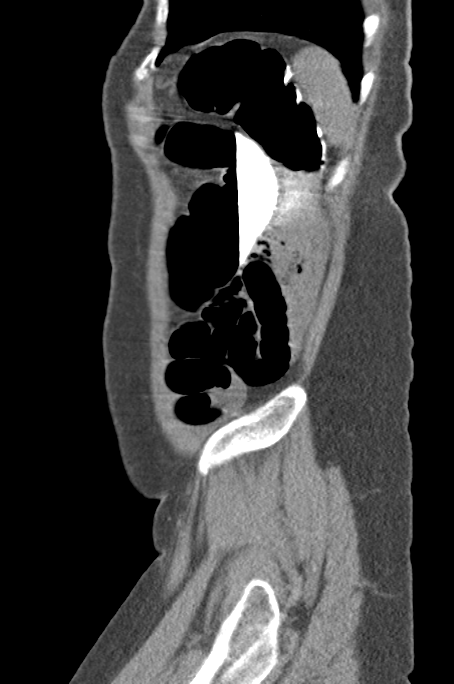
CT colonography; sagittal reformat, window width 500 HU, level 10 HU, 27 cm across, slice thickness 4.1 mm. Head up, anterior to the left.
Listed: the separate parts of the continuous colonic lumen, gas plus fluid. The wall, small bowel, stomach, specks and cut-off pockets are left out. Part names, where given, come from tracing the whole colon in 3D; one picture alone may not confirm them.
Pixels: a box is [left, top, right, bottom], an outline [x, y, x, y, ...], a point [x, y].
Patient supine (face up): fluid settles along the posterior wall.
The plane lies 11 cm left of the midline. Colon lumen: 2 pieces.
1. Transverse colon: outline [179, 124, 210, 127, 219, 134, 230, 132, 249, 139, 267, 158, 275, 188, 267, 222, 243, 261, 236, 263, 223, 283, 209, 287, 208, 297, 190, 305, 179, 301, 174, 290, 169, 253, 172, 233, 182, 218, 192, 216, 190, 205, 204, 186, 227, 185, 225, 176, 236, 162, 208, 167, 174, 159, 166, 151, 166, 142]; 4.1 cm wide; about 30% fluid, contrast-tagged, about 1060 HU, up to 25 mm deep, fluid at [233, 134, 275, 262].
2. Descending colon running into the left colic (splenic) flexure: outline [232, 41, 252, 42, 259, 52, 275, 52, 283, 65, 290, 68, 291, 75, 282, 88, 291, 85, 294, 104, 307, 106, 321, 132, 316, 138, 324, 143, 324, 152, 319, 153, 315, 167, 293, 167, 272, 156, 242, 125, 242, 100, 233, 101, 226, 111, 219, 110, 214, 101, 209, 110, 189, 103, 180, 85, 189, 61]; 3.4 cm wide; under 5% fluid, tagged bright, near 400 HU, up to 6 mm deep, fluid at [282, 66, 291, 84] and [318, 141, 324, 153].